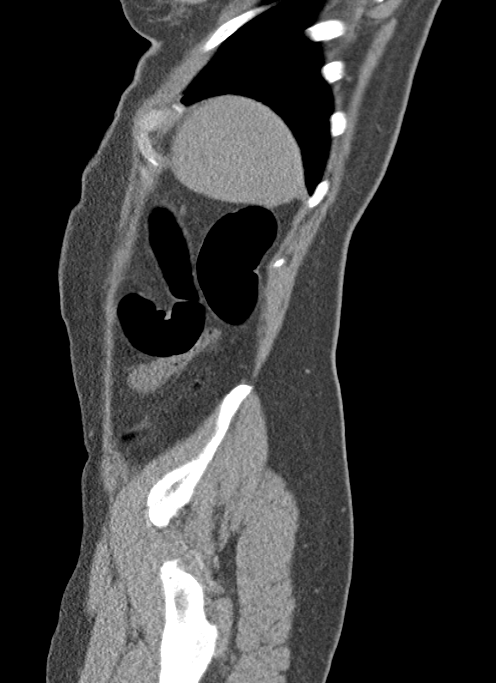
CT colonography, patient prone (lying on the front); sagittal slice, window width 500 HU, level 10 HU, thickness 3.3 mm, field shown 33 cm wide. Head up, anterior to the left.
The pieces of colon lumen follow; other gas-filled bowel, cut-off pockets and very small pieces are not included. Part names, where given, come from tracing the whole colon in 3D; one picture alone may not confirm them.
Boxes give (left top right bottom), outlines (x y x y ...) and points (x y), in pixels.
The plane lies 12 cm left of the midline. Colon lumen: 3 pieces.
Transverse colon at (120 296 202 355): 2.4 cm wide, gas-filled, no fluid. Transverse colon at outline (160 214 167 217 178 232 181 246 185 252 189 283 194 297 182 297 174 293 173 286 156 251 153 241 154 218): 1.8 cm wide, gas only. Descending colon at (198 208 274 320): 3.7 cm wide, gas-filled, no fluid.